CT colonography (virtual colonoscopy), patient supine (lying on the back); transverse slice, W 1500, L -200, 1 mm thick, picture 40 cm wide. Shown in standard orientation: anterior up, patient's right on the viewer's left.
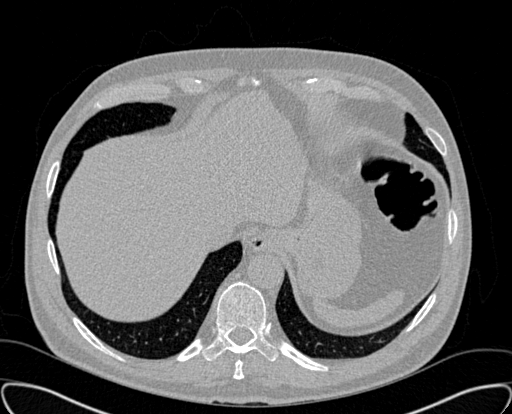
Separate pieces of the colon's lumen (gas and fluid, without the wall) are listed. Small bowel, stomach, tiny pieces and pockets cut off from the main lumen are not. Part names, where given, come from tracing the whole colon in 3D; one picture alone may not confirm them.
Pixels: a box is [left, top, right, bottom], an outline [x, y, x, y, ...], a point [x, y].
Height: about 20 cm above the iliac crests. One piece of colon lumen.
Splenic flexure, on the patient's left, at outline [380, 159, 407, 164, 410, 174, 419, 172, 422, 174, 420, 182, 427, 179, 433, 185, 433, 194, 424, 199, 421, 205, 427, 206, 435, 201, 436, 206, 422, 214, 408, 229, 402, 230, 394, 225, 391, 220, 395, 215, 385, 214, 378, 204, 375, 188, 388, 182, 389, 172, 384, 172, 376, 179, 366, 180, 362, 176, 365, 163]: 3.2 cm wide, no fluid.